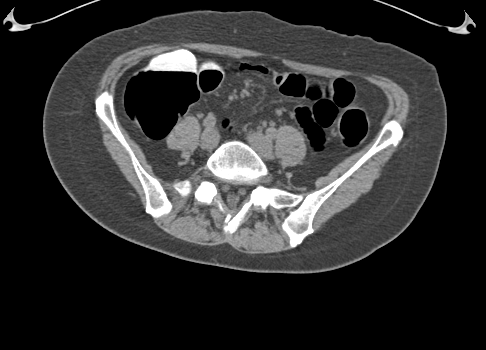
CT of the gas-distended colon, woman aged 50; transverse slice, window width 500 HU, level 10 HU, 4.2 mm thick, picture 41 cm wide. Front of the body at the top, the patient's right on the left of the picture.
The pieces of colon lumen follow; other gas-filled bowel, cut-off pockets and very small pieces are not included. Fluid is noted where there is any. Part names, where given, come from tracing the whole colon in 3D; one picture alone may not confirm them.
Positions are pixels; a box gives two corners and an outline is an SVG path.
Patient prone (face down): fluid settles along the front wall.
Level: about 3 cm below the iliac crests. The open lumen of the colon shows in 3 places.
Colon, on the patient's right, at x1=125 y1=83 x2=131 y2=116: 0.5 cm wide. Colon, on the patient's right, at x1=137 y1=50 x2=198 y2=138: 4.5 cm wide, fluid fills about 25%, tagged (320 HU), up to 22 mm deep, fluid at x1=142 y1=50 x2=197 y2=75. Colon, on the patient's left, at x1=341 y1=110 x2=366 y2=141: 2.0 cm wide.
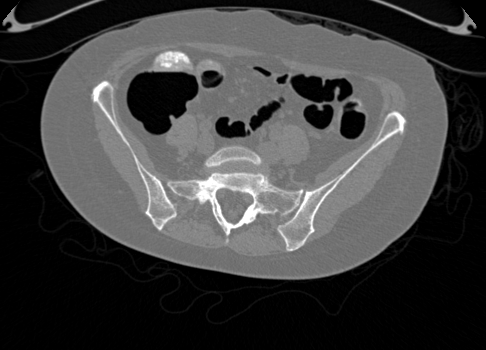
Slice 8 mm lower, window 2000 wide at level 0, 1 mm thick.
2 separate pieces of colon lumen.
Colon, on the patient's right, at x1=127 y1=52 x2=197 y2=133: 4.2 cm wide, fluid fills about 20%, tagged bright, near 550 HU, up to 20 mm deep, fluid at x1=147 y1=52 x2=195 y2=75. Colon, on the patient's left, at x1=341 y1=110 x2=364 y2=138: 1.8 cm wide.
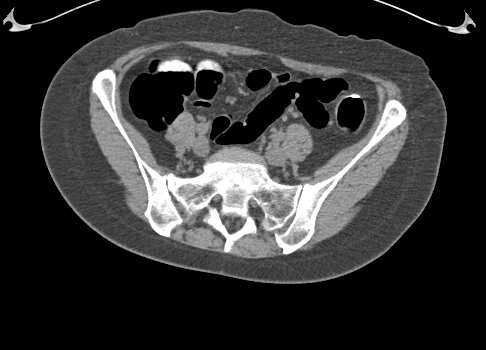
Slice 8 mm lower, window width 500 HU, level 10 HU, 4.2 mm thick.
2 separate pieces of colon lumen.
Colon, on the patient's right, at outline M168 61H179L191 68L188 73L192 79L191 88L188 92L178 93L182 99L181 110L169 123L166 116L161 115L159 121L164 126L155 128L147 118L135 112L130 99L131 89L141 75H159L157 68Z: 3.5 cm wide, fluid fills about 15%, tagged bright, near 280 HU, up to 11 mm deep, fluid at x1=157 y1=61 x2=191 y2=73. Colon, on the patient's left, at x1=339 y1=98 x2=362 y2=126: 2.0 cm wide, gas, with bright residue at its wall.